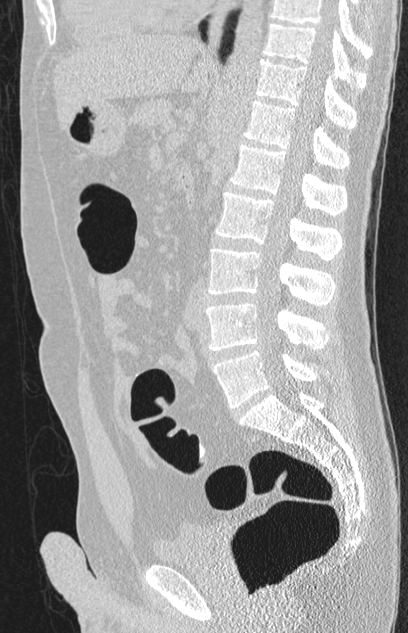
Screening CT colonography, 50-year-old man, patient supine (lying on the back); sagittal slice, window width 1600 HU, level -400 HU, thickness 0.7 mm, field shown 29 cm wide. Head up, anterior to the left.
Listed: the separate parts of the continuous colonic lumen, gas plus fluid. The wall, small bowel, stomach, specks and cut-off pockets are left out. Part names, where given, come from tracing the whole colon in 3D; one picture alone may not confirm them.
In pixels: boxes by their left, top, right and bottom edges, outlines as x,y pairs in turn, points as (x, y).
The plane lies in the midline. Colon lumen: 6 pieces.
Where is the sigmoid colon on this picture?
(l=131, t=369, r=174, b=420), 1.9 cm wide, gas-filled, no fluid; outline (164,417,171,419,175,424,165,434,167,437,173,437,180,430,184,430,188,436,195,435,197,437,197,462,199,466,189,473,175,467,161,457,139,428), 2.3 cm wide, gas-filled; some tagged residue lies along the wall.
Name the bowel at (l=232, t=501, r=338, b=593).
Rectum, 4.5 cm wide, gas, with bright residue at its wall.
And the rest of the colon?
Transverse colon, (l=78, t=184, r=136, b=272), 3.8 cm wide, gas only.
Rectosigmoid region, (l=206, t=466, r=245, b=509), 2.7 cm wide, gas only.
Rectum near the sigmoid colon, outline (270,451,284,453,320,471,330,485,329,499,300,497,284,491,282,486,288,475,285,468,274,479,271,489,270,487,268,491,255,493,250,462,257,454), 2.2 cm wide, gas-filled, no fluid.